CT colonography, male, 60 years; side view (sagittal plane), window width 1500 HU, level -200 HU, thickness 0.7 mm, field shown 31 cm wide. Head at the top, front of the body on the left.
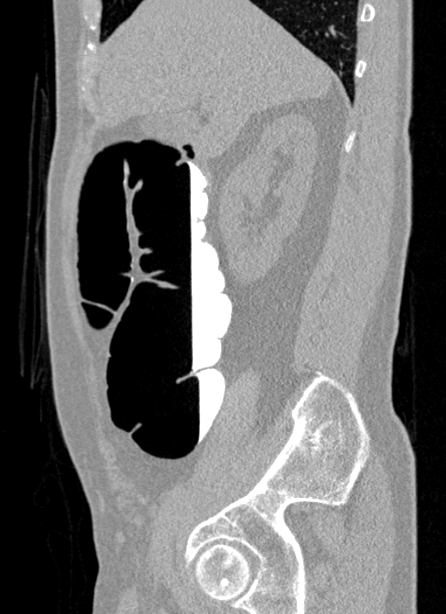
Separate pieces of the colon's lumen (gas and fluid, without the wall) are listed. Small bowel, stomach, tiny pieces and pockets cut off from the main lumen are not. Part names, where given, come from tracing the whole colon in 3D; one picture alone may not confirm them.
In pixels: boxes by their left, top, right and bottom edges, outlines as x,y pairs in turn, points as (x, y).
Patient supine (lying on the back): fluid settles along the back wall.
The plane lies 7 cm right of the midline. Colon lumen: 2 pieces.
| Part | Place | Width | Content |
| --- | --- | --- | --- |
| stretch from the transverse colon to the cecum-ascending junction | (l=77, t=140, r=231, b=458) | 6.2 cm | about 20% fluid, tagged bright, near 980 HU, up to 31 mm deep, fluid at (l=187, t=163, r=231, b=370) and (l=196, t=375, r=225, b=441) |
| transverse colon | outline (82,302,87,303,88,305,104,309,105,311,112,314,107,324,99,328,92,326,87,317,87,313,82,305) | 1.3 cm | gas-filled, no fluid |